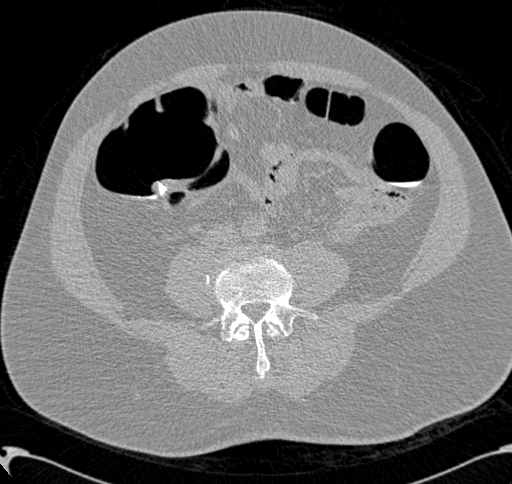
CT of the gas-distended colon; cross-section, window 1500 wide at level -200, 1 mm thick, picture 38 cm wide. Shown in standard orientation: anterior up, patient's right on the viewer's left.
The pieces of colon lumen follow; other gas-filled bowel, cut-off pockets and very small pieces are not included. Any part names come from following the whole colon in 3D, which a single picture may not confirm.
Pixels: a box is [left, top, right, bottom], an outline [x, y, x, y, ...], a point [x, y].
Patient supine: fluid settles along the back wall.
The slice lies about 1 cm above the top of the iliac crests. The open lumen of the colon shows in 5 places.
1. Colon, on the patient's right: [96, 87, 216, 199]; 5.3 cm wide; about 5% fluid, tagged bright, near 280 HU, fluid at [129, 178, 173, 199].
2. Colon, on the patient's right: outline [225, 151, 228, 158, 228, 166, 225, 174, 221, 179, 215, 183, 212, 182, 207, 186, 205, 185, 203, 187, 201, 186, 198, 188, 191, 187, 193, 183, 196, 183, 202, 176, 204, 177, 207, 172, 213, 168, 215, 164, 218, 163]; 1.1 cm wide; gas-filled, no fluid.
3. Colon, on the patient's left: [306, 88, 327, 116]; 1.6 cm wide; no fluid.
4. Colon, on the patient's left: [329, 92, 363, 124]; 1.9 cm wide; filled with gas.
5. Colon, on the patient's left: [373, 123, 428, 186]; 3.8 cm wide; 5% of it is fluid, contrast-tagged, about 920 HU, up to 6 mm deep, fluid at [387, 179, 420, 186].